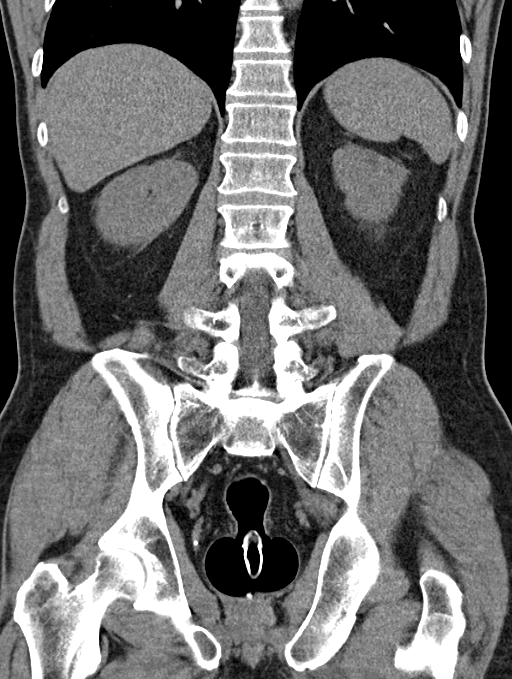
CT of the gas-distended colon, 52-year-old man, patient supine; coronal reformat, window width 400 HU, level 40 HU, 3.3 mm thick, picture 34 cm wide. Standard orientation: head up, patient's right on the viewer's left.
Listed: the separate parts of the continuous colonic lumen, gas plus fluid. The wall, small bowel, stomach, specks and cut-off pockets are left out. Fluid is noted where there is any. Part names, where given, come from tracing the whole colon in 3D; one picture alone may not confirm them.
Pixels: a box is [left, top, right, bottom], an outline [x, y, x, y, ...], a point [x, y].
The open lumen of the colon shows in one place.
1. Rectum, near the midline: outline [250, 480, 258, 482, 267, 496, 260, 520, 263, 535, 269, 542, 288, 543, 296, 556, 296, 567, 294, 575, 280, 587, 267, 588, 258, 583, 264, 565, 264, 537, 250, 525, 239, 544, 250, 584, 241, 593, 228, 593, 211, 581, 207, 556, 215, 543, 234, 542, 240, 534, 239, 519, 228, 501, 228, 494, 234, 484]; 2.5 cm wide; gas-filled; some tagged residue lies along the wall.